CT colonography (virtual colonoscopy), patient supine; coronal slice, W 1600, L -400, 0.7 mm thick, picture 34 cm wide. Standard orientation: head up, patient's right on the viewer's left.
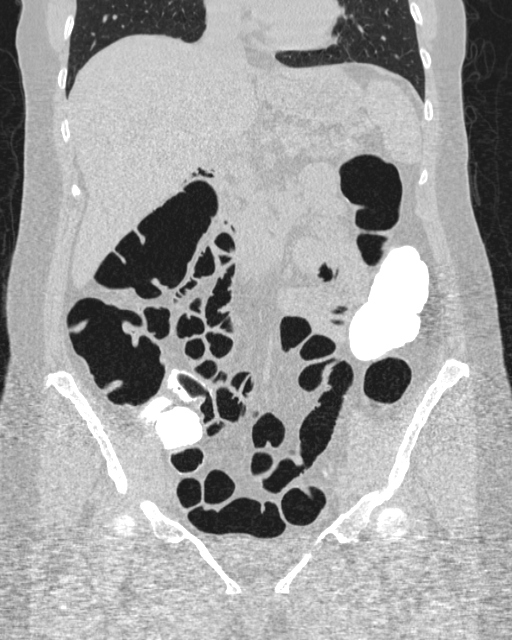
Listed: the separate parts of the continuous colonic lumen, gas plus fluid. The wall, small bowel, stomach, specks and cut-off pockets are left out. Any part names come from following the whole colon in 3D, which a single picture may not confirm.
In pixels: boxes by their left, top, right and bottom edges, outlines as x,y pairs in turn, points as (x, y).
Colon lumen: 9 pieces.
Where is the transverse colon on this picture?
On the patient's left, outline (401,246,413,247,426,271,426,295,415,313,417,324,400,346,372,359,359,359,351,347,352,324,360,312,368,310,376,275,391,249), 3.5 cm wide, fluid-filled, almost no gas, tagged bright, near 1300 HU.
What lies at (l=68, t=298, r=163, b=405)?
Stretch from the ascending colon to the cecum, 3.2 cm wide, no fluid.
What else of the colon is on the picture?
Right colic (hepatic) flexure running into the ascending colon, on the patient's right, outline (199,180,214,192,216,209,195,243,179,282,169,288,152,277,149,282,160,291,154,297,142,297,130,285,112,288,99,283,95,275,109,254,117,256,122,264,127,263,116,250,120,241,133,232,143,246,146,236,138,227,144,218,180,192,185,194,186,186), 3.5 cm wide, no fluid.
Cecum, on the patient's right, outline (158,398,165,398,170,401,162,408,162,411,185,413,191,411,195,414,200,426,200,436,196,441,173,448,165,447,156,430,155,422,147,422,146,418,142,416,145,407), 2.4 cm wide, fluid-filled, almost no gas, contrast-tagged, about 1070 HU.
Sigmoid colon, near the midline, (l=251, t=454, r=271, b=473), 1.2 cm wide, gas-filled, no fluid.
Sigmoid colon, on the patient's left, (l=282, t=488, r=325, b=524), 2.0 cm wide, gas only.
Descending colon running into the left colic (splenic) flexure, on the patient's left, (l=340, t=156, r=401, b=229), 3.3 cm wide, no fluid.
Descending colon, on the patient's left, (l=357, t=234, r=385, b=264), 1.4 cm wide, no fluid.
Sigmoid-descending junction, on the patient's left, (l=364, t=357, r=410, b=402), 2.7 cm wide, gas only.